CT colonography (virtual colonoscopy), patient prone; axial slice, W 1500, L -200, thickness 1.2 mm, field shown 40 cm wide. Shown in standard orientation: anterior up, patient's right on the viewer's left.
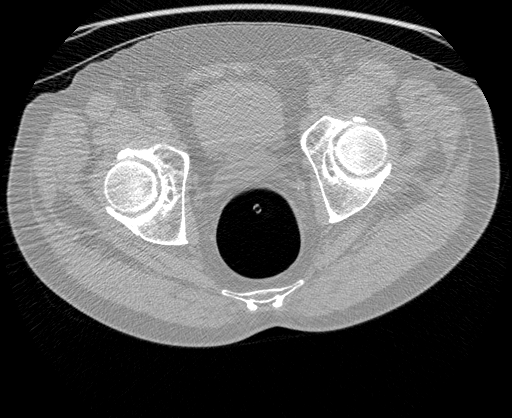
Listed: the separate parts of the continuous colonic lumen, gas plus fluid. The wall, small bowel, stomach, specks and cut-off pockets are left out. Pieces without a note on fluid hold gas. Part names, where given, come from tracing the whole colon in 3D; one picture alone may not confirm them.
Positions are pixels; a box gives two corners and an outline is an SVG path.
The slice lies about 14 cm below the iliac crests. Colon lumen: one piece.
1. Rectum near the sigmoid colon, near the midline: x1=217 y1=189 x2=299 y2=277; 6.3 cm wide.
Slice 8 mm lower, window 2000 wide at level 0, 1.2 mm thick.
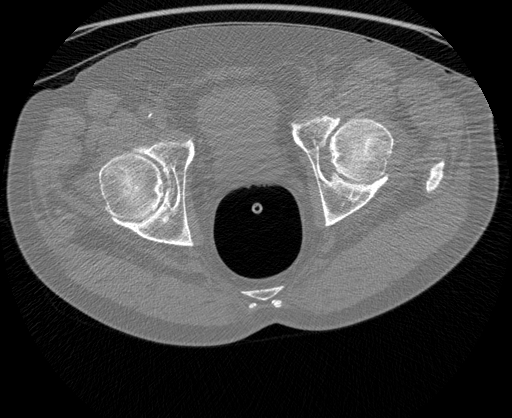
The open lumen of the colon shows in one place.
1. Rectum near the sigmoid colon, across the midline: x1=214 y1=180 x2=301 y2=277; 6.7 cm wide; a trace of fluid.
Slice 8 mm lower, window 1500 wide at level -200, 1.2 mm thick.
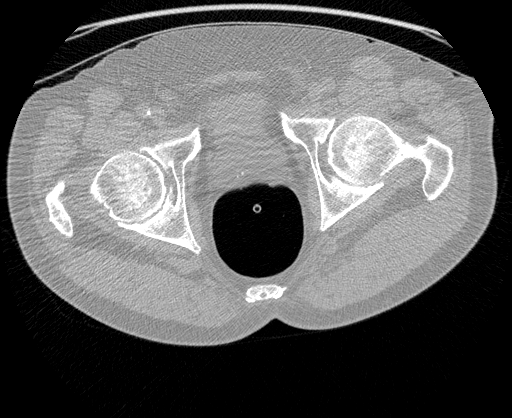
The open lumen of the colon shows in one place.
1. Rectum, across the midline: x1=213 y1=178 x2=302 y2=276; 7.0 cm wide; a trace of fluid.